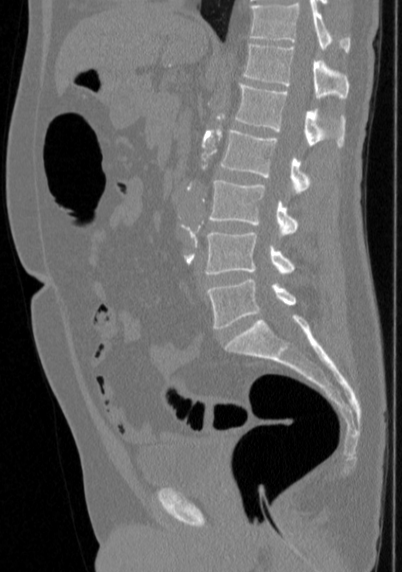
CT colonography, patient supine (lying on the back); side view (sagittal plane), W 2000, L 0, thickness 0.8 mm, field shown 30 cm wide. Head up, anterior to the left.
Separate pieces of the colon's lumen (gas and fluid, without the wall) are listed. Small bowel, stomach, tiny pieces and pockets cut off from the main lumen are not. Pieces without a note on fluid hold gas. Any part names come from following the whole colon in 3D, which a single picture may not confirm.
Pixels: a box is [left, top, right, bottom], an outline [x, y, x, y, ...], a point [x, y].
The plane lies in the midline. Colon lumen: 4 pieces.
1. Transverse colon: [44, 113, 104, 221]; 4.2 cm wide.
2. Sigmoid colon: outline [170, 391, 179, 396, 180, 399, 188, 399, 190, 401, 190, 410, 197, 403, 202, 405, 202, 421, 201, 427, 199, 429, 194, 429, 188, 422, 188, 412, 183, 417, 179, 417, 177, 415, 177, 408, 174, 407, 174, 405, 169, 400, 170, 395, 168, 393]; 1.0 cm wide.
3. Sigmoid colon: [214, 405, 246, 428]; 1.6 cm wide.
4. Rectum near the sigmoid colon: outline [265, 375, 298, 381, 325, 399, 337, 419, 338, 439, 326, 458, 270, 502, 265, 485, 261, 482, 256, 486, 262, 515, 259, 520, 245, 511, 233, 470, 235, 448, 256, 427, 287, 427, 295, 421, 287, 416, 272, 418, 254, 413, 250, 391, 253, 383]; 4.6 cm wide.